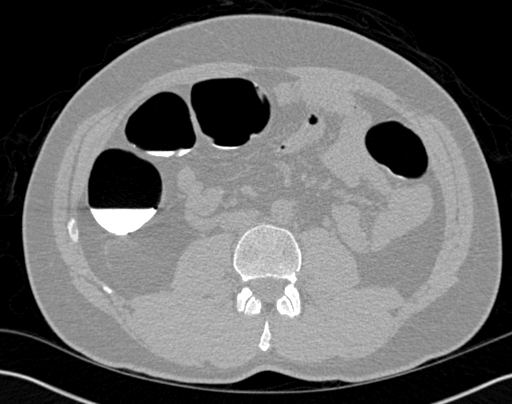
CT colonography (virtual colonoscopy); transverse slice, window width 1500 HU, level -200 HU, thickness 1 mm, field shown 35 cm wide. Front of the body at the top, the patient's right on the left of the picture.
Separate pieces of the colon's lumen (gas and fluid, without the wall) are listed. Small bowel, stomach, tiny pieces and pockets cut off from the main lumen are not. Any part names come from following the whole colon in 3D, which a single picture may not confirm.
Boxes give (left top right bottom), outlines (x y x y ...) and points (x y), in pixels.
Position: supine (lying on the back), as the fluid layers on the back side.
The slice lies about 5 cm above the top of the iliac crests. Colon lumen: 4 pieces.
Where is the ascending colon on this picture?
On the patient's right, (88 149 160 234), 4.8 cm wide, fluid fills about 25%, tagged (1190 HU), up to 19 mm deep, fluid at (92 207 154 234).
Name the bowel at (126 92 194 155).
Transverse colon, 4.0 cm wide, about 5% fluid, contrast-tagged, about 1000 HU, up to 6 mm deep, fluid at (147 148 189 155).
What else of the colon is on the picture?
Transverse colon, on the patient's right, (191 79 269 145), 4.4 cm wide, gas-filled; some tagged residue lies along the wall.
Descending colon, on the patient's left, (366 122 426 177), 2.9 cm wide, gas only.